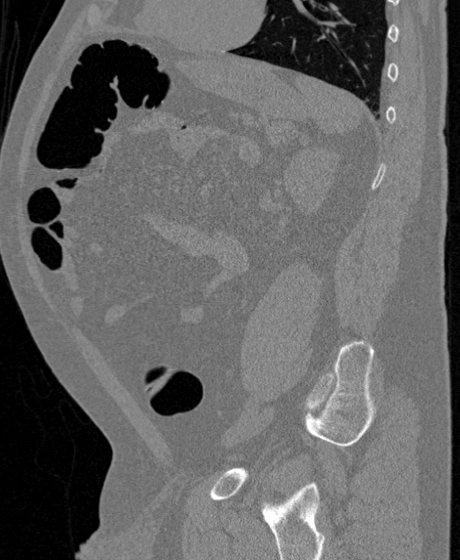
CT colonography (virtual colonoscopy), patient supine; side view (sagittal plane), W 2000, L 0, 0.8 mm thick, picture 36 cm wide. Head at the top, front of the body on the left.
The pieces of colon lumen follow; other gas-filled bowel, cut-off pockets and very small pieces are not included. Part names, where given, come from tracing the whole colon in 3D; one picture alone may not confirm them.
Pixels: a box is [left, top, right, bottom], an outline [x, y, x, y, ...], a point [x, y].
The plane lies 6 cm left of the midline. Colon lumen: 3 pieces.
Splenic flexure running into the transverse colon at outline [115, 40, 128, 47, 136, 45, 156, 58, 156, 70, 168, 80, 164, 96, 156, 106, 148, 108, 146, 93, 134, 108, 123, 99, 116, 74, 108, 83, 116, 95, 115, 117, 106, 119, 106, 129, 93, 128, 102, 136, 99, 152, 82, 167, 45, 166, 37, 155, 38, 144, 64, 89, 74, 87, 71, 77, 77, 64, 82, 63, 80, 56, 93, 44, 102, 49, 104, 42]: 4.1 cm wide, filled with gas. Sigmoid colon at [147, 369, 162, 382]: 0.6 cm wide, gas-filled, no fluid. Sigmoid colon at [151, 372, 201, 415]: 2.8 cm wide, gas only.